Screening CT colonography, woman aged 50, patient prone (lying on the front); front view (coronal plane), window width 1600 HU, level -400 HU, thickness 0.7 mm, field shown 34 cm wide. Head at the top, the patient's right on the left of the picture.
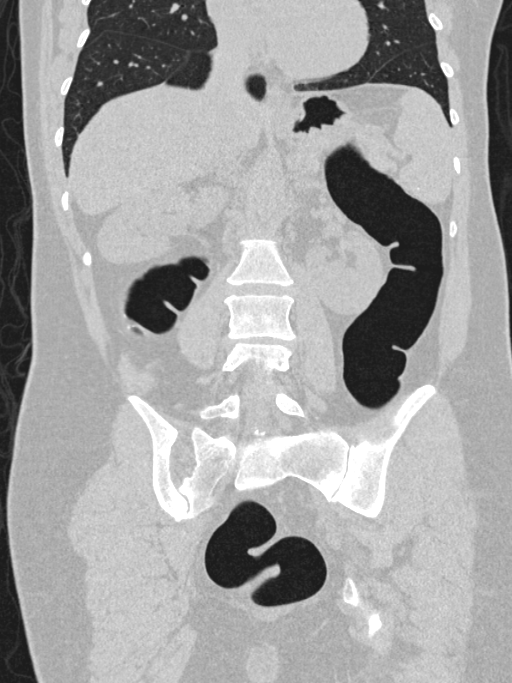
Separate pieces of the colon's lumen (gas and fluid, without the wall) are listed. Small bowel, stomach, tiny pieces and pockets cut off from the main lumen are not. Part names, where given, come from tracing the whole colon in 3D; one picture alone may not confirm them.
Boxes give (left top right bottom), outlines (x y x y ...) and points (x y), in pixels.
3 separate pieces of colon lumen.
Ascending colon near the hepatic flexure, on the patient's right, at outline (191 258 202 261 208 270 203 278 188 276 195 287 182 309 162 300 163 305 175 314 167 330 152 331 129 317 126 313 127 303 137 280 143 279 154 268 176 266 182 260): 2.4 cm wide, gas only. Rectum near the sigmoid colon, near the midline, at outline (247 502 263 507 271 515 275 530 266 541 248 548 246 553 258 558 281 539 308 540 325 567 318 590 293 602 255 602 253 596 259 588 281 573 277 562 239 585 223 586 210 577 205 559 209 540 233 510): 3.0 cm wide, gas only. Descending colon, on the patient's left, at outline (348 146 370 168 427 207 437 219 441 237 442 272 432 312 408 348 390 346 402 352 405 361 396 377 397 390 378 406 360 403 346 385 343 339 375 299 392 268 414 272 416 267 393 263 391 249 400 243 395 240 382 245 348 217 331 196 326 178 327 159): 3.8 cm wide, gas-filled, no fluid.